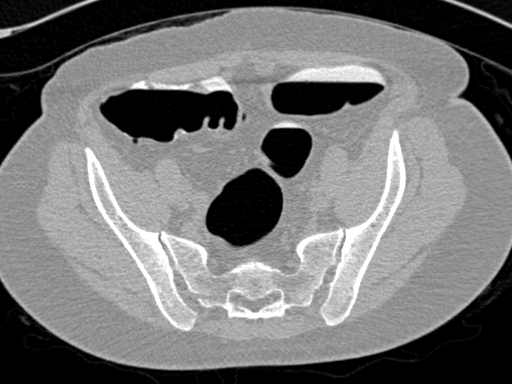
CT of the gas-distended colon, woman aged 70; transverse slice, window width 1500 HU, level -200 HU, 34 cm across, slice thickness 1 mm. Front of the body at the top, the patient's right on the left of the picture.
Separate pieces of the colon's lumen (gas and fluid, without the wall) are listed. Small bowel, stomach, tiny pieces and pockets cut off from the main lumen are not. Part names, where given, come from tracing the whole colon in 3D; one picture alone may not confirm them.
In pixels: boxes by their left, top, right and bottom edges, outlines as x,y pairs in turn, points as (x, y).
The fluid lies against the anterior wall of the bowel, so the patient is prone (face down).
The slice lies about 6 cm below the iliac crests. The open lumen of the colon shows in 4 places.
Stretch from the ascending colon to the cecum, on the patient's right, at (l=100, t=77, r=236, b=140): 3.6 cm wide, 15% of it is fluid, tagged (400 HU), fluid at (l=129, t=77, r=231, b=94). Sigmoid colon, near the midline, at (l=207, t=169, r=281, b=245): 4.1 cm wide, filled with gas. Sigmoid colon, near the midline, at (l=262, t=123, r=310, b=177): 2.9 cm wide, fluid fills about 10%, contrast-tagged, about 420 HU, up to 5 mm deep, fluid at (l=273, t=123, r=303, b=129). Sigmoid colon, on the patient's left, at (l=272, t=65, r=383, b=114): 3.0 cm wide, about 35% fluid, contrast-tagged, about 410 HU, up to 14 mm deep, fluid at (l=284, t=65, r=383, b=85).